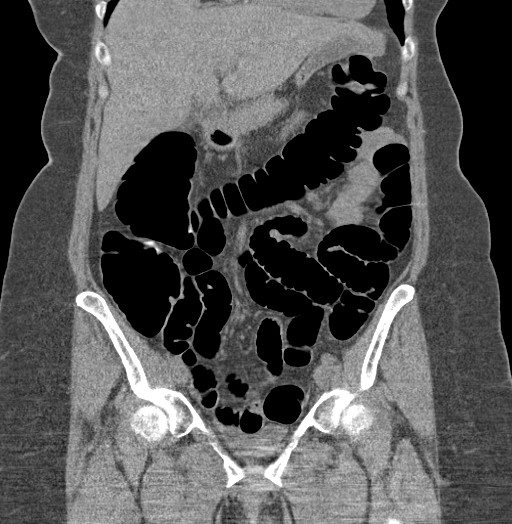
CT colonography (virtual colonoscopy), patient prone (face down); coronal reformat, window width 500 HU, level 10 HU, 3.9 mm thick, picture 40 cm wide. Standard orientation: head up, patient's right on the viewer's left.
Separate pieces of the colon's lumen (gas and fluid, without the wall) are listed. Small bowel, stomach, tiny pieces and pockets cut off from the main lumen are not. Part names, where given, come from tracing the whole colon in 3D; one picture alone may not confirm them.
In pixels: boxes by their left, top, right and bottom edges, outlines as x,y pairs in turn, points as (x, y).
Colon lumen: 9 pieces.
1. Cecum, on the patient's right: outline (110,232,142,251,153,250,158,257,167,255,176,267,177,295,166,297,169,306,159,329,152,335,136,328,105,285,103,257,115,257,122,251,103,248); 4.7 cm wide; gas only.
2. Transverse colon near the hepatic flexure, on the patient's right: (l=116, t=132, r=195, b=248); 4.8 cm wide; filled with gas.
3. Transverse colon, on the patient's right: (l=212, t=192, r=225, b=214); 0.7 cm wide; filled with gas.
4. Transverse colon, near the midline: outline (228,186,235,187,238,192,244,208,239,212,234,212,229,207,224,192); 1.1 cm wide; filled with gas.
5. Transverse colon near the left colic (splenic) flexure, on the patient's left: outline (337,90,359,98,371,92,368,96,372,99,383,96,388,100,384,112,377,114,376,126,354,127,358,131,352,134,359,143,347,145,353,150,353,157,342,161,329,154,327,158,341,166,335,175,324,176,324,181,311,186,304,182,302,191,294,197,250,207,240,180,250,176,259,191,256,174,262,171,271,182,268,163,276,157,286,163,283,152,290,142,304,135,309,124,321,114,337,113,332,99,344,99); 3.2 cm wide; no fluid.
6. Sigmoid colon, near the midline: (l=264, t=387, r=299, b=422); 2.2 cm wide; filled with gas.
7. Junction of the sigmoid and descending colon, on the patient's left: outline (346,292,354,297,363,297,372,302,373,305,369,310,356,305,354,308,355,311,359,315,364,315,365,317,351,335,346,338,338,338,332,333,331,318,336,306,344,308,347,305,342,299); 2.1 cm wide; gas only.
8. Left colic (splenic) flexure, on the patient's left: (l=333, t=66, r=344, b=80); 0.7 cm wide; no fluid.
9. Left colic (splenic) flexure, on the patient's left: outline (355,56,364,57,369,62,370,69,373,73,382,74,384,76,384,83,381,85,379,81,360,82,356,79,350,69,350,67,353,65,351,57); 1.5 cm wide; no fluid.